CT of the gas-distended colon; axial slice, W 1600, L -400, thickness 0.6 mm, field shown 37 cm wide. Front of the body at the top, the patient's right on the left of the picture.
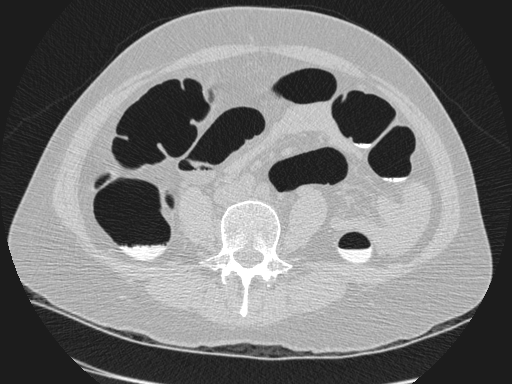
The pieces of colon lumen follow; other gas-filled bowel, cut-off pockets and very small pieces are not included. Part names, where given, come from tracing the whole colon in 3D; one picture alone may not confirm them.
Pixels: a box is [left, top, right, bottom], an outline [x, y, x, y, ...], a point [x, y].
Position: supine, as the fluid layers on the posterior side.
Level: about 2 cm above the iliac crests. 5 separate pieces of colon lumen.
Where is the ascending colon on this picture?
On the patient's right, [94, 179, 169, 260], 4.4 cm wide, fluid fills about 15%, contrast-tagged, about 370 HU, up to 13 mm deep, fluid at [120, 243, 166, 260].
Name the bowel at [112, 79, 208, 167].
Transverse colon running into the right colic (hepatic) flexure, 3.9 cm wide, gas only.
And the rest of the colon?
Transverse colon, on the patient's left, [332, 91, 394, 142], 3.3 cm wide, gas, with bright residue at its wall.
Descending colon, on the patient's left, [339, 232, 370, 262], 2.1 cm wide, fluid fills about 50%, tagged (380 HU), up to 12 mm deep, fluid at [339, 246, 370, 262].
Transverse colon, on the patient's left, [368, 127, 414, 181], 2.7 cm wide, about 5% fluid, contrast-tagged, about 470 HU, up to 4 mm deep, fluid at [384, 176, 405, 181].